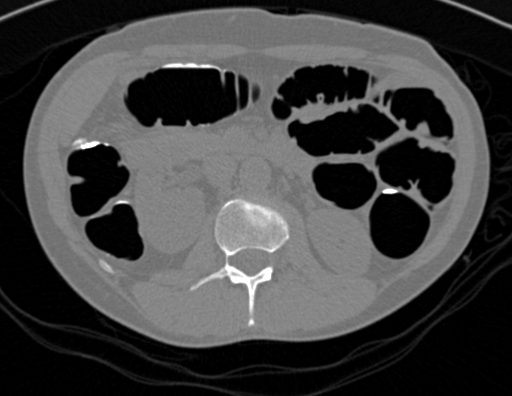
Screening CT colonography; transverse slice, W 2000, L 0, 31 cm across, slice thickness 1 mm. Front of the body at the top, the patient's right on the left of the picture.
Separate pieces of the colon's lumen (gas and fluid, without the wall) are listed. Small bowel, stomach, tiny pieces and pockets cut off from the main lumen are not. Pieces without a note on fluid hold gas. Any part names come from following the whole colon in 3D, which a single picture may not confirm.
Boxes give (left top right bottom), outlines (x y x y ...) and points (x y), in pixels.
The fluid lies against the front wall of the bowel, so the patient is prone (face down).
Height: about 8 cm above the top of the iliac crests. Colon lumen: 5 pieces.
Transverse colon running into the hepatic flexure, on the patient's right, at (68 139 128 215): 2.3 cm wide, about 5% fluid, contrast-tagged, about 950 HU, up to 8 mm deep, fluid at (74 139 99 151). Ascending colon near the hepatic flexure, on the patient's right, at (86 204 142 259): 2.4 cm wide, gas-filled; some tagged residue lies along the wall. Transverse colon, on the patient's right, at (125 63 236 125): 3.5 cm wide, about 5% fluid, tagged bright, near 860 HU, up to 4 mm deep, fluid at (161 63 213 68). Transverse colon, near the midline, at (239 77 247 107): 0.5 cm wide. Descending colon, on the patient's left, at (370 188 428 257): 3.3 cm wide, a little fluid, tagged (1750 HU), up to 4 mm deep, fluid at (383 188 397 194).